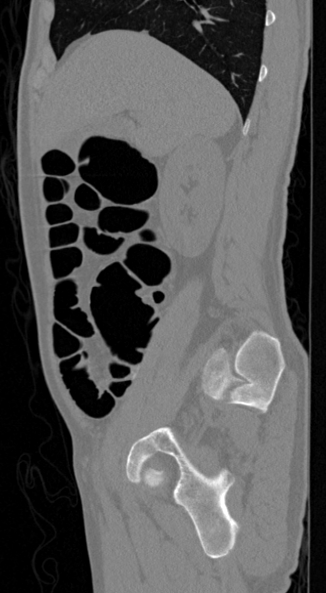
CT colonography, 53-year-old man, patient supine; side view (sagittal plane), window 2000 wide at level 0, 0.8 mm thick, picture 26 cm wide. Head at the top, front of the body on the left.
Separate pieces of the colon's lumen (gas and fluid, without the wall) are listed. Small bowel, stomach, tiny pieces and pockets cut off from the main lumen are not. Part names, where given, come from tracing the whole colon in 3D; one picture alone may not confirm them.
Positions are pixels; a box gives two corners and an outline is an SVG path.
The plane lies 5 cm right of the midline. Colon lumen: 4 pieces.
Right colic (hepatic) flexure running into the ascending colon at x1=79 y1=137 x2=156 y2=204: 4.2 cm wide, filled with gas. Cecum at outline M115 262L139 284L134 294L152 308L147 323L158 319L149 331L145 346L134 348L141 353L140 361L134 364L113 353L95 322L90 305L93 287L101 286L97 281L99 273Z: 4.0 cm wide, gas only. Upper cecum or lowest ascending colon at x1=124 y1=244 x2=169 y2=285: 2.7 cm wide, filled with gas. Ascending colon at x1=141 y1=230 x2=153 y2=240: 0.8 cm wide, gas-filled, no fluid.